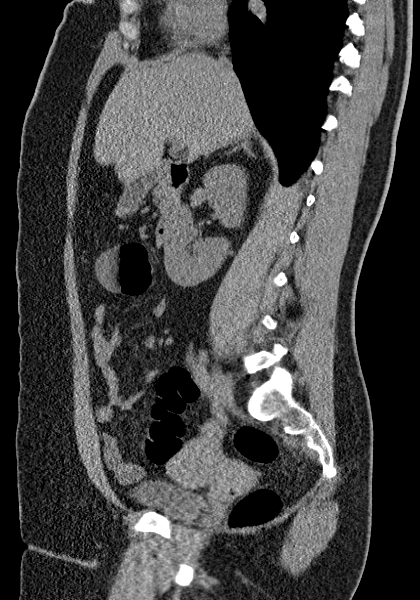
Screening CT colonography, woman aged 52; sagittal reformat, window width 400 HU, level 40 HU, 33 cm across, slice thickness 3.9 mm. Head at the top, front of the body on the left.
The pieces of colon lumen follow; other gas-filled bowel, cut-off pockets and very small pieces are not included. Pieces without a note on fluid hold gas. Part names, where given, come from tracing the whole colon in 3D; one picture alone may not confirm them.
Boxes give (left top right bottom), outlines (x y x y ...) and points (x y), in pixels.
Position: prone (face down), as the fluid layers on the anterior side.
The plane lies 3 cm right of the midline. The open lumen of the colon shows in 4 places.
1. Transverse colon: (96 244 149 294); 3.6 cm wide; 45% of it is fluid, untagged (10 HU), up to 22 mm deep, fluid at (96 247 123 294).
2. Sigmoid colon: outline (174 368 187 374 197 394 188 400 179 387 173 390 182 402 182 408 180 411 169 408 163 410 167 414 176 416 183 431 181 434 172 435 180 443 172 454 159 463 147 453 147 446 156 441 151 435 152 425 163 420 156 417 153 412 159 403 158 399 165 399 159 393 158 383 163 375 168 380 172 380 170 370); 1.7 cm wide.
3. Rectum: (232 492 278 524); 2.1 cm wide.
4. Sigmoid colon: (236 429 275 460); 2.1 cm wide.